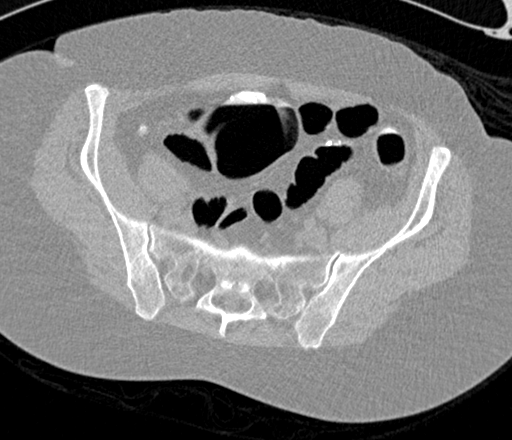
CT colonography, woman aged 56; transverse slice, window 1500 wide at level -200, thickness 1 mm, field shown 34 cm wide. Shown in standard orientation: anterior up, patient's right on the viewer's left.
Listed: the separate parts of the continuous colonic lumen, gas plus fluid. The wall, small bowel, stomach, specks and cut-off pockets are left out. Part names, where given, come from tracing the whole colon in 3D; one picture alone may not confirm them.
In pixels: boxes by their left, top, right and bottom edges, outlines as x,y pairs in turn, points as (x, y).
The fluid lies against the front wall of the bowel, so the patient is prone.
The slice lies about 5 cm below the top of the iliac crests. The open lumen of the colon shows in 2 places.
| Part | Side | Place | Width | Content |
| --- | --- | --- | --- | --- |
| cecum | near the midline | outline (244,91,261,93,273,103,283,136,287,139,288,131,291,132,294,142,291,140,290,149,260,170,232,177,223,174,217,164,217,135,226,123,219,123,209,132,206,128,221,102) | 4.1 cm | fluid fills about 10%, contrast-tagged, about 670 HU, up to 11 mm deep, fluid at (l=220, t=91, r=273, b=107) |
| junction of the sigmoid and descending colon | on the patient's left | (l=378, t=128, r=403, b=163) | 1.7 cm | fluid fills about 15%, tagged (410 HU), up to 5 mm deep, fluid at (l=380, t=128, r=398, b=135) |